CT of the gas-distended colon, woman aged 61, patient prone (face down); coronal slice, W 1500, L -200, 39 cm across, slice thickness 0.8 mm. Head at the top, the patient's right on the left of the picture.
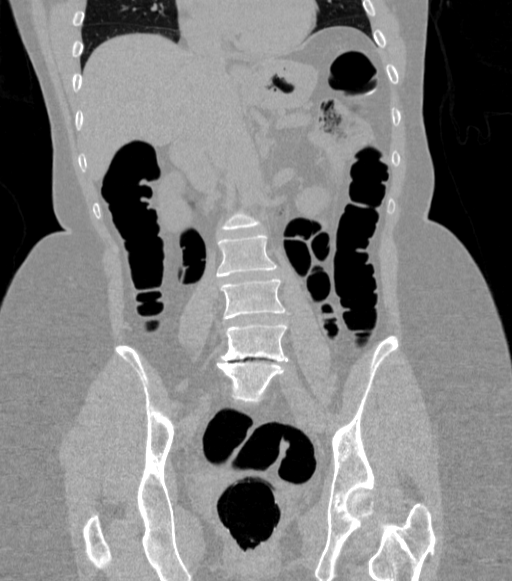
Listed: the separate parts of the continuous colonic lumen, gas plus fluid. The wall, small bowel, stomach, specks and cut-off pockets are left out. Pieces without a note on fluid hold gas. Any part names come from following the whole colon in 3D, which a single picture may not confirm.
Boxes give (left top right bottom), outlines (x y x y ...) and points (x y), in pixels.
Colon lumen: 7 pieces.
Right colic (hepatic) flexure running into the ascending colon, on the patient's right, at outline (134 141 153 149 159 170 156 178 141 178 137 183 150 188 150 196 141 195 139 201 147 204 147 210 154 210 156 236 162 244 160 283 144 288 135 286 126 240 102 194 103 181 114 157): 2.9 cm wide. Ascending colon, on the patient's right, at (137 292 162 314): 1.2 cm wide. Sigmoid colon near the rectum, near the midline, at (203 410 251 462): 2.8 cm wide. Rectum, near the midline, at (218 479 279 549): 4.1 cm wide. Sigmoid colon, near the midline, at outline (269 423 289 426 305 435 311 444 315 463 307 479 294 482 280 476 282 460 290 447 290 442 283 436 278 442 276 457 265 468 241 468 235 465 238 454 254 431): 2.5 cm wide. Left colic (splenic) flexure, on the patient's left, at (330 52 375 92): 2.9 cm wide. Descending colon, on the patient's left, at outline (369 148 379 154 387 178 380 181 384 192 373 208 377 219 372 234 365 247 358 246 354 251 366 254 364 264 372 267 375 318 370 328 350 328 343 314 351 309 341 304 336 291 334 261 345 208 370 207 352 200 350 195 351 169 359 160 356 155): 2.9 cm wide.